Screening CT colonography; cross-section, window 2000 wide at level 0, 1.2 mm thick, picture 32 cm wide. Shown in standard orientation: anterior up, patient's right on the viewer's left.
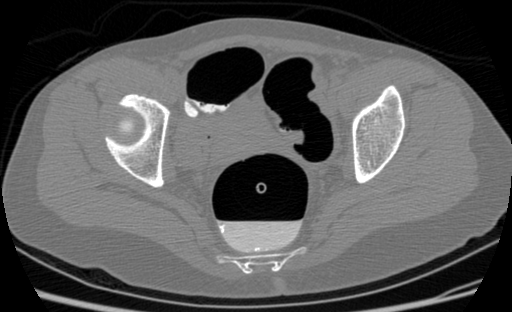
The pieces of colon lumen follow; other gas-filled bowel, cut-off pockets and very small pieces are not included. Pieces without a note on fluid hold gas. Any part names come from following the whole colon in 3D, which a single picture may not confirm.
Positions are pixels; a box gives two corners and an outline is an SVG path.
Patient supine (face up): fluid settles along the posterior wall.
Height: about 10 cm below the top of the iliac crests. The open lumen of the colon shows in 3 places.
Cecum, near the midline, at x1=187 y1=48 x2=263 y2=116: 3.1 cm wide, fluid fills about 10%, tagged (760 HU), up to 12 mm deep, fluid at x1=187 y1=97 x2=228 y2=116. Rectum near the sigmoid colon, near the midline, at x1=213 y1=154 x2=307 y2=253: 5.6 cm wide, fluid fills about 30%, tagged bright, near 430 HU, up to 23 mm deep, fluid at x1=217 y1=217 x2=302 y2=253. Sigmoid colon, on the patient's left, at outline M295 58L304 59L311 65L310 80L314 86L306 97L316 105L330 126L331 150L318 161L306 159L295 149L294 145L304 143V131L280 125L283 119L266 102L263 93L272 69Z: 2.7 cm wide.